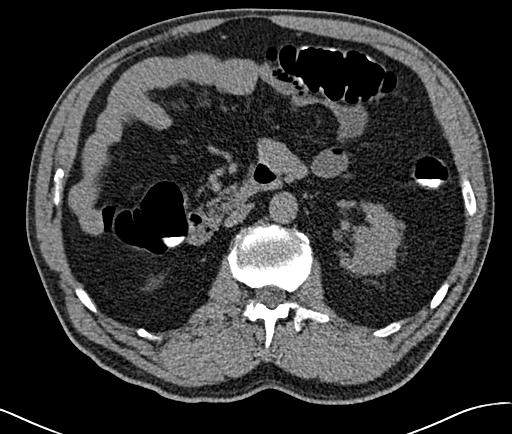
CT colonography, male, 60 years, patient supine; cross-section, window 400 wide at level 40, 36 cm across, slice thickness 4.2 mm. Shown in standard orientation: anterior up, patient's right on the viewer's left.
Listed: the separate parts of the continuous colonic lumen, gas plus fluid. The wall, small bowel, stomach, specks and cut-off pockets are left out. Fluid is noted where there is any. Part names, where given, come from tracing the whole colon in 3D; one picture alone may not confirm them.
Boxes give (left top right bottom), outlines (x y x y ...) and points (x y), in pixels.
Level: about 9 cm above the top of the iliac crests. The open lumen of the colon shows in 4 places.
Loop of colon, on the patient's right, at outline (163 183 174 186 180 195 184 232 160 236 157 242 163 249 153 251 137 242 122 238 116 224 118 218 126 212 134 230 134 212 136 211 142 220 143 203 148 193): 2.8 cm wide, gas-filled; some tagged residue lies along the wall. Loop of colon, near the midline, at (280 47 294 70): 0.9 cm wide. Loop of colon, on the patient's left, at outline (309 49 312 57 318 50 337 52 343 62 351 52 363 56 382 70 374 92 365 98 358 94 355 101 348 101 348 83 342 86 341 95 334 99 329 97 321 84 312 89 295 71 301 52): 2.4 cm wide, gas-filled; some tagged residue lies along the wall. Loop of colon, on the patient's left, at (417 159 440 185): 1.6 cm wide, fluid fills about 25%, contrast-tagged, about 840 HU, up to 6 mm deep, fluid at (419 177 440 185).